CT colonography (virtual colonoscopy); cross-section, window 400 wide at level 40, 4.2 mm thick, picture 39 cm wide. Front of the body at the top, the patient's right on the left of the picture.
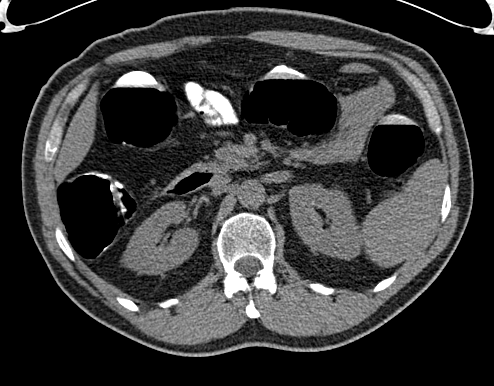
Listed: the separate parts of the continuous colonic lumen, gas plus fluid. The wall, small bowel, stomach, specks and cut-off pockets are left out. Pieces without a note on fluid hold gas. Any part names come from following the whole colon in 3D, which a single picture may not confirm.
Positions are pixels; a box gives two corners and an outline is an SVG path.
The fluid lies against the anterior wall of the bowel, so the patient is prone (lying on the front).
Level: about 12 cm above the top of the iliac crests. Colon lumen: 4 pieces.
1. Ascending colon near the right colic (hepatic) flexure, on the patient's right: x1=61 y1=176 x2=115 y2=256; 4.0 cm wide; gas-filled; some tagged residue lies along the wall.
2. Transverse colon, on the patient's right: x1=102 y1=72 x2=174 y2=144; 4.6 cm wide; 15% of it is fluid, contrast-tagged, about 580 HU, up to 14 mm deep, fluid at x1=115 y1=72 x2=160 y2=89.
3. Transverse colon, on the patient's left: x1=243 y1=66 x2=335 y2=134; 3.9 cm wide; 10% of it is fluid, about 200 HU, up to 12 mm deep, fluid at x1=264 y1=66 x2=306 y2=80.
4. Descending colon, on the patient's left: x1=369 y1=114 x2=422 y2=175; 3.5 cm wide; about 15% fluid, about 130 HU, up to 9 mm deep, fluid at x1=380 y1=114 x2=414 y2=125.